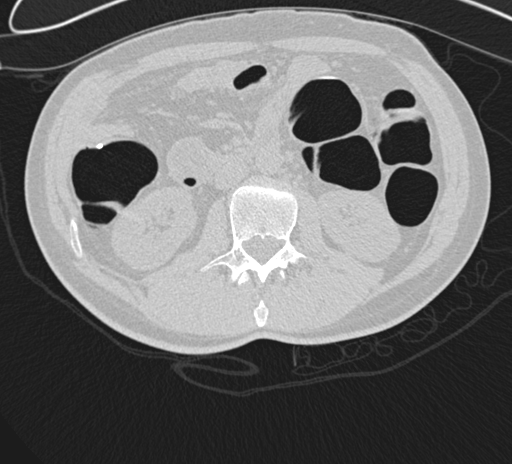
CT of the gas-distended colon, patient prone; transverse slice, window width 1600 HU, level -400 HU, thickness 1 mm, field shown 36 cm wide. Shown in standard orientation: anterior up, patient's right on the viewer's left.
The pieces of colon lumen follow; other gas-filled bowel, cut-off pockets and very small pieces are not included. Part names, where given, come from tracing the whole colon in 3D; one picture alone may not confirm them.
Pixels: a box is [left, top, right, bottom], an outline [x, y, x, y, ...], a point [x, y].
The slice lies about 8 cm above the top of the iliac crests. 9 separate pieces of colon lumen.
1. Ascending colon near the hepatic flexure, on the patient's right: [72, 141, 157, 204]; 3.9 cm wide; filled with gas.
2. Ascending colon near the hepatic flexure, on the patient's right: [82, 204, 115, 222]; 1.2 cm wide; filled with gas.
3. Transverse colon, near the midline: outline [253, 66, 263, 67, 265, 73, 260, 76, 257, 80, 252, 81, 243, 87, 237, 88, 234, 84, 234, 80, 241, 73]; 1.0 cm wide; no fluid.
4. Sigmoid colon, on the patient's left: [291, 75, 360, 142]; 3.9 cm wide; a little fluid, tagged (280 HU), up to 4 mm deep, fluid at [322, 75, 335, 79].
5. Sigmoid colon, on the patient's left: [303, 147, 312, 169]; 0.7 cm wide; filled with gas.
6. Sigmoid colon, on the patient's left: [318, 136, 379, 189]; 3.4 cm wide; no fluid.
7. Transverse colon, on the patient's left: [379, 119, 431, 164]; 2.8 cm wide; gas-filled, no fluid.
8. Transverse colon, on the patient's left: [383, 90, 414, 108]; 1.2 cm wide; gas only.
9. Descending colon, on the patient's left: [386, 167, 437, 225]; 3.4 cm wide; filled with gas.
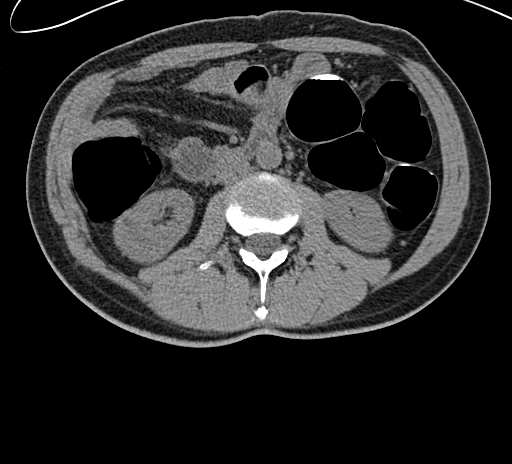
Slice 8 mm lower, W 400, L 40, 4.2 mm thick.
Colon lumen: 6 pieces.
1. Ascending colon near the hepatic flexure, on the patient's right: outline [118, 138, 136, 144, 152, 180, 135, 197, 108, 203, 107, 208, 119, 212, 106, 219, 93, 212, 80, 195, 79, 188, 86, 181, 90, 165, 75, 170, 74, 154, 86, 143]; 4.1 cm wide; no fluid.
2. Transverse colon, near the midline: outline [253, 67, 261, 68, 266, 75, 254, 78, 239, 90, 236, 86, 236, 83, 245, 72]; 0.8 cm wide; gas only.
3. Sigmoid colon, on the patient's left: [288, 75, 360, 140]; 4.3 cm wide; fluid fills about 5%, tagged (650 HU), up to 5 mm deep, fluid at [309, 75, 339, 81].
4. Sigmoid colon, on the patient's left: [309, 133, 383, 189]; 3.6 cm wide; gas-filled, no fluid.
5. Transverse colon, on the patient's left: outline [388, 83, 399, 83, 403, 87, 383, 98, 391, 99, 409, 91, 416, 99, 417, 115, 426, 123, 430, 139, 428, 148, 412, 161, 384, 153, 377, 142, 383, 139, 383, 133, 380, 131, 373, 137, 363, 127, 365, 113, 377, 105, 375, 100]; 3.2 cm wide; filled with gas.
6. Descending colon, on the patient's left: [384, 167, 435, 217]; 2.9 cm wide; no fluid.
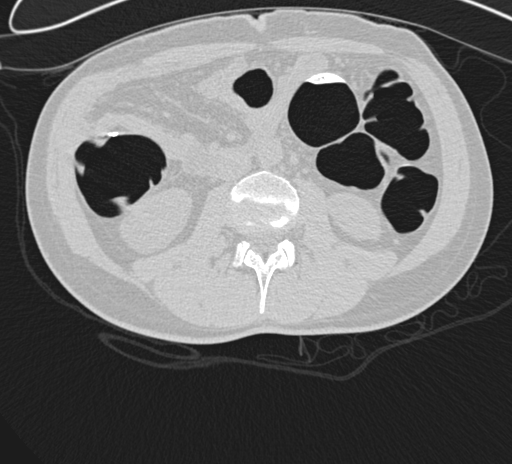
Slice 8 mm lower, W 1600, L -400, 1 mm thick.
6 separate pieces of colon lumen.
1. Ascending colon near the hepatic flexure, on the patient's right: [76, 132, 165, 216]; 4.0 cm wide; a little fluid, tagged (960 HU), up to 4 mm deep, fluid at [108, 132, 122, 137].
2. Transverse colon, near the midline: [234, 69, 272, 107]; 2.2 cm wide; gas only.
3. Sigmoid colon, on the patient's left: [288, 73, 358, 146]; 4.5 cm wide; about 10% fluid, contrast-tagged, about 780 HU, up to 8 mm deep, fluid at [305, 73, 344, 84].
4. Sigmoid colon, on the patient's left: [316, 133, 383, 188]; 3.2 cm wide; gas-filled, no fluid.
5. Transverse colon, on the patient's left: outline [385, 71, 393, 71, 397, 77, 379, 86, 387, 88, 406, 83, 411, 94, 405, 100, 413, 102, 421, 114, 422, 123, 418, 129, 427, 133, 428, 145, 417, 158, 408, 159, 365, 128, 365, 124, 378, 120, 375, 115, 364, 118, 363, 113, 374, 97, 373, 87, 377, 78]; 3.0 cm wide; gas only.
6. Descending colon, on the patient's left: [382, 167, 437, 232]; 2.6 cm wide; filled with gas.